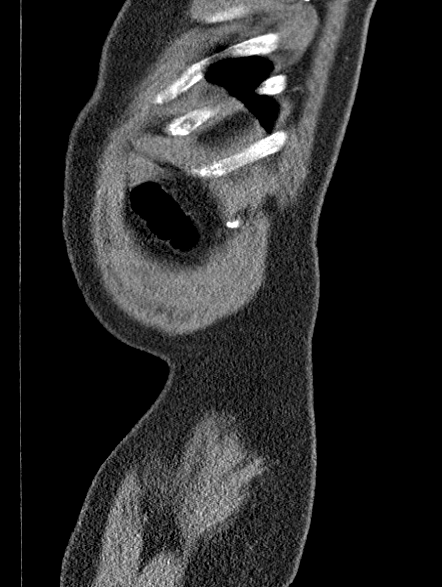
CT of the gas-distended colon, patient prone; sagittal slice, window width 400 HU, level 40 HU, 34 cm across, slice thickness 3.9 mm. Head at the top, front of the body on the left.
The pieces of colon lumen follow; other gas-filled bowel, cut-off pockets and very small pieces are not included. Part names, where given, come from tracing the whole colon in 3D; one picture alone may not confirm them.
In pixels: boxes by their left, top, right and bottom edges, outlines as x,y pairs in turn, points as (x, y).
The plane lies 15 cm left of the midline. The open lumen of the colon shows in one place.
1. Descending colon: outline (147,188,149,190,154,188,156,193,160,192,181,214,186,224,180,231,167,238,161,237,149,223,153,216,145,217,142,215,143,209,135,208,134,198,146,191); 2.3 cm wide; gas-filled, no fluid.